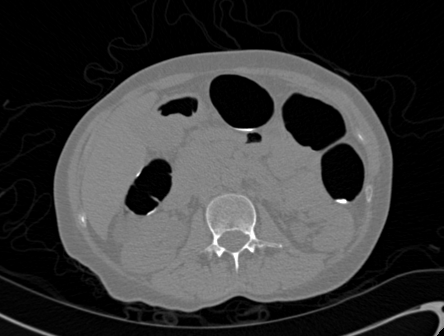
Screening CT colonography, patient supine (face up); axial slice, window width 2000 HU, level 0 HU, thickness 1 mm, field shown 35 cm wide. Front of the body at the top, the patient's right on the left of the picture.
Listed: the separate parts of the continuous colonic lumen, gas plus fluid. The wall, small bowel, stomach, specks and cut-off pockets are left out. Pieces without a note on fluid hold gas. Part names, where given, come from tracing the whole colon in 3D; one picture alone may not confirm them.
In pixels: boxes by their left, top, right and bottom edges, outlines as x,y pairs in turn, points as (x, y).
Height: about 9 cm above the top of the iliac crests. 4 separate pieces of colon lumen.
| Part | Side | Place | Width | Content |
| --- | --- | --- | --- | --- |
| right colic (hepatic) flexure | on the patient's right | outline (154,160,163,160,168,164,170,168,170,172,167,173,170,176,169,189,160,200,151,194,149,197,157,204,145,214,136,213,126,204,128,192,131,186,135,184,135,180,142,170) | 2.4 cm | gas, with bright residue at its wall |
| transverse colon | near the midline | (l=210, t=75, r=272, b=127) | 3.8 cm | gas, with bright residue at its wall |
| transverse colon near the splenic flexure | on the patient's left | (l=283, t=94, r=344, b=149) | 3.6 cm | gas |
| descending colon | on the patient's left | (l=322, t=144, r=363, b=200) | 3.2 cm | gas, with bright residue at its wall |
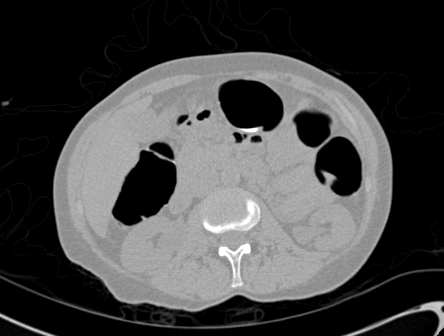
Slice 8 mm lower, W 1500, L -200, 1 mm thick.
Colon lumen: 5 pieces.
| Part | Side | Place | Width | Content |
| --- | --- | --- | --- | --- |
| right colic (hepatic) flexure | on the patient's right | outline (143,150,174,165,175,184,167,202,154,214,141,214,139,221,126,224,114,216,113,209,126,177,136,166) | 3.6 cm | gas |
| right colic (hepatic) flexure | on the patient's right | (l=150, t=143, r=172, b=158) | 0.8 cm | gas |
| transverse colon | near the midline | (l=219, t=80, r=282, b=130) | 3.7 cm | gas, with bright residue at its wall |
| transverse colon near the splenic flexure | on the patient's left | (l=294, t=112, r=329, b=146) | 2.4 cm | gas |
| descending colon | on the patient's left | (l=315, t=137, r=360, b=195) | 2.8 cm | gas |
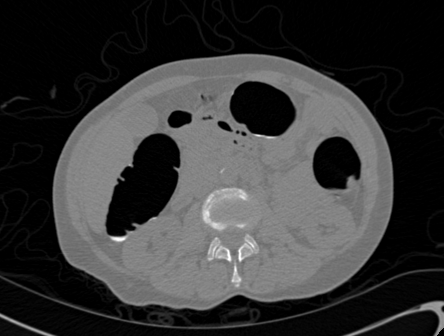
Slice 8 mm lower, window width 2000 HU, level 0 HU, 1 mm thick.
3 separate pieces of colon lumen.
| Part | Side | Place | Width | Content |
| --- | --- | --- | --- | --- |
| right colic (hepatic) flexure | on the patient's right | outline (154,134,169,137,178,149,179,164,172,166,177,173,174,189,156,215,141,223,131,222,134,228,124,229,125,239,112,240,106,223,118,179,125,180,121,174,126,167,134,166,139,145) | 3.8 cm | under 5% fluid, tagged bright, near 660 HU, up to 6 mm deep, fluid at (l=109, t=234, r=126, b=241) |
| transverse colon | near the midline | (l=230, t=82, r=294, b=138) | 3.8 cm | gas |
| descending colon | on the patient's left | (l=313, t=137, r=359, b=188) | 3.3 cm | gas |